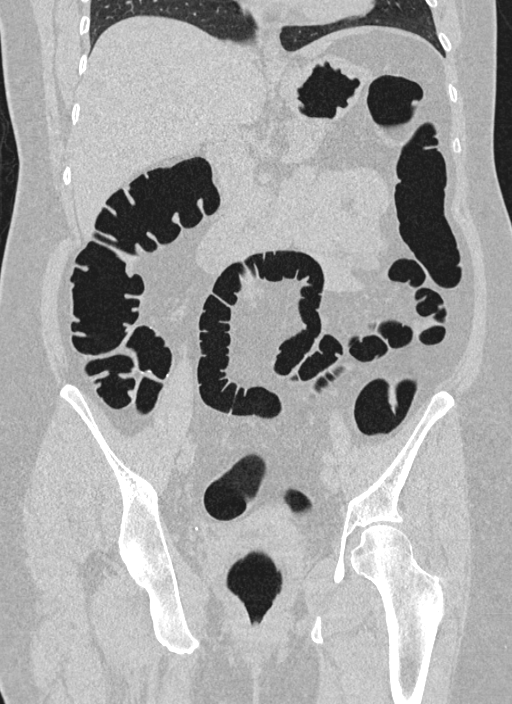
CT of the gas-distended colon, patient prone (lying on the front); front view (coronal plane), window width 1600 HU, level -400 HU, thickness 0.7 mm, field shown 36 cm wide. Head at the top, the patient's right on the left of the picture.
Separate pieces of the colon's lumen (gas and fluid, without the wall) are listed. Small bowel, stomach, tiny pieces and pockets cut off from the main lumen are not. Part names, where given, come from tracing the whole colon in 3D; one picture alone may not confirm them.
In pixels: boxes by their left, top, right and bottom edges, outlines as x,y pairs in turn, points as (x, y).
Colon lumen: 9 pieces.
1. Cecum near the ascending colon, on the patient's right: (l=71, t=241, r=143, b=354); 3.5 cm wide; filled with gas.
2. Cecum, on the patient's right: outline (117,355,126,356,132,362,132,366,129,368,130,371,118,372,116,374,118,377,123,380,134,380,133,388,126,390,130,400,121,407,111,406,97,391,102,382,100,380,96,382,96,380,106,378,110,371,105,369,89,374,86,370,86,366,96,359); 1.8 cm wide; gas-filled, no fluid.
3. Hepatic flexure running into the ascending colon, on the patient's right: outline (198,157,210,167,210,179,219,198,215,211,207,214,203,198,198,198,195,205,201,217,192,226,184,226,175,211,170,218,179,227,175,238,160,242,152,232,145,232,155,243,152,250,136,241,134,253,130,253,95,236,118,241,95,226,104,208,117,216,116,210,106,203,114,193,122,190,134,206,130,184,139,176,147,180,148,172,154,169,171,168); 3.2 cm wide; gas-filled, no fluid.
4. Sigmoid colon, near the midline: outline (247,457,257,457,253,460,261,461,263,464,260,466,261,474,257,477,259,478,257,488,254,494,243,495,245,507,241,513,233,518,218,519,206,509,205,492,213,482,219,481,243,458,249,458); 2.7 cm wide; gas only.
5. Rectum, near the midline: outline (250,554,269,558,275,571,280,574,280,584,277,586,279,590,271,599,270,606,260,619,252,621,245,603,228,585,228,575,233,566,237,562,241,563); 3.1 cm wide; gas only.
6. Sigmoid colon, on the patient's left: outline (290,491,300,492,308,500,307,502,309,504,307,504,303,509,294,510,289,503,290,500,286,498); 1.1 cm wide; gas-filled, no fluid.
7. Junction of the sigmoid and descending colon, on the patient's left: (l=355, t=380, r=415, b=433); 2.5 cm wide; gas only.
8. Left colic (splenic) flexure, on the patient's left: (l=367, t=76, r=422, b=124); 3.0 cm wide; no fluid.
9. Transverse colon near the left colic (splenic) flexure, on the patient's left: outline (424,124,432,126,432,137,437,142,422,149,436,149,444,163,442,212,458,252,455,265,460,268,459,280,452,287,441,286,432,278,400,232,395,192,402,180,397,165,403,148); 3.4 cm wide; no fluid.